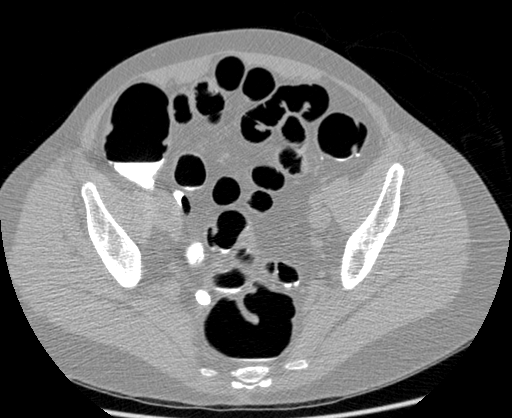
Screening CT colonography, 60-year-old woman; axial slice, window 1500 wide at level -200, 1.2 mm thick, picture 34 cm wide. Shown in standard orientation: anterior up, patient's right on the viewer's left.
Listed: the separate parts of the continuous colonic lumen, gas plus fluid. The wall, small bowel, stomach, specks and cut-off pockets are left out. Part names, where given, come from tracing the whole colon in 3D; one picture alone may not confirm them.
In pixels: boxes by their left, top, right and bottom edges, outlines as x,y pairs in turn, points as (x, y).
Position: supine, as the fluid layers on the back side.
The slice lies about 9 cm below the top of the iliac crests. Colon lumen: 6 pieces.
| Part | Side | Place | Width | Content |
| --- | --- | --- | --- | --- |
| cecum | on the patient's right | (l=105, t=83, r=168, b=188) | 3.6 cm | fluid fills about 20%, tagged bright, near 2120 HU, up to 20 mm deep, fluid at (l=111, t=158, r=162, b=188) |
| upper rectum or lowest sigmoid colon | near the midline | (l=205, t=287, r=294, b=363) | 2.6 cm | fluid fills about 5%, tagged (240 HU), up to 5 mm deep, fluid at (l=234, t=356, r=276, b=363) |
| sigmoid colon | near the midline | outline (227,211,239,213,244,218,244,226,235,237,236,238,234,242,229,245,228,248,222,247,214,241,211,242,211,245,208,240,208,234,209,232,211,237,215,236,219,231,219,216) | 1.6 cm | gas, with bright residue at its wall |
| sigmoid colon | near the midline | (l=217, t=271, r=243, b=292) | 1.2 cm | 25% of it is fluid, contrast-tagged, about 590 HU, up to 4 mm deep, fluid at (l=219, t=287, r=239, b=292) |
| sigmoid colon | near the midline | (l=278, t=263, r=298, b=286) | 1.0 cm | fluid fills about 20%, tagged (640 HU), up to 5 mm deep, fluid at (l=284, t=280, r=298, b=286) |
| sigmoid colon | on the patient's left | (l=318, t=113, r=366, b=157) | 2.5 cm | gas-filled, no fluid |